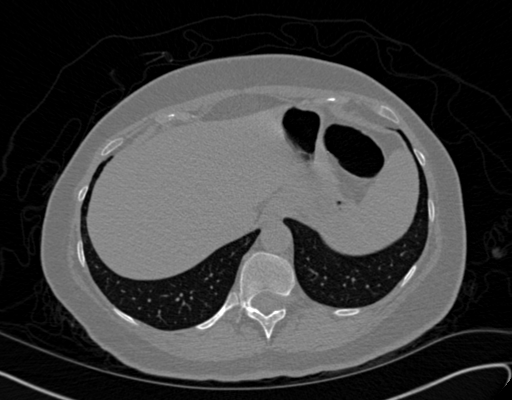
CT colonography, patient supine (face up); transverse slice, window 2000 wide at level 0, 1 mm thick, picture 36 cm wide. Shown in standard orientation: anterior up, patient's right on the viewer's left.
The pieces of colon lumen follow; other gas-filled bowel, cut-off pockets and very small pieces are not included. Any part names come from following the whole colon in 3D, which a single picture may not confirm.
Positions are pixels; a box gives two corners and an outline is an SVG path.
The slice lies about 17 cm above the iliac crests. The open lumen of the colon shows in one place.
1. Colon, on the patient's left: x1=324 y1=125 x2=383 y2=176; 2.8 cm wide; no fluid.